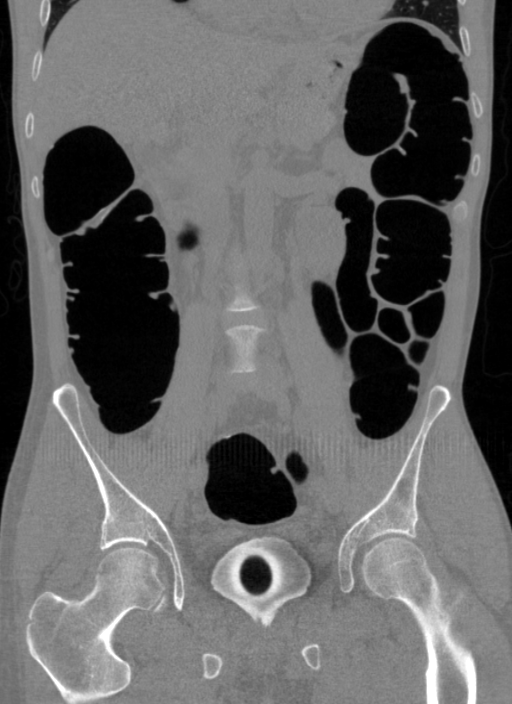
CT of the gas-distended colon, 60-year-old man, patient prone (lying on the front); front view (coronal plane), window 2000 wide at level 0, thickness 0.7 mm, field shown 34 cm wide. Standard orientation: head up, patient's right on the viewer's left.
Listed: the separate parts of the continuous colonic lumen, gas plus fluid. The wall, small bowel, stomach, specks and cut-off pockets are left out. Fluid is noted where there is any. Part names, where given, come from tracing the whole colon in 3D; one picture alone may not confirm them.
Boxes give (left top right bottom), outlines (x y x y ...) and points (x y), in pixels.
The open lumen of the colon shows in 8 places.
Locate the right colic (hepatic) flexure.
On the patient's right, (44 126 133 234), 5.3 cm wide.
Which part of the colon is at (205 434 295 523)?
Sigmoid colon near the rectum, 4.3 cm wide.
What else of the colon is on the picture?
Ascending colon, on the patient's right, (61 191 178 433), 6.5 cm wide.
Rectum, near the midline, (211 537 310 615), 4.7 cm wide, filled with fluid, contrast-tagged, about 460 HU.
Sigmoid colon, on the patient's left, (287 454 305 479), 1.0 cm wide.
Stretch from the descending colon to the transverse colon, on the patient's left, (344 23 471 203), 3.9 cm wide.
Junction of the sigmoid and descending colon, on the patient's left, (350 334 418 437), 3.7 cm wide.
Descending colon, on the patient's left, (372 200 450 304), 4.0 cm wide.